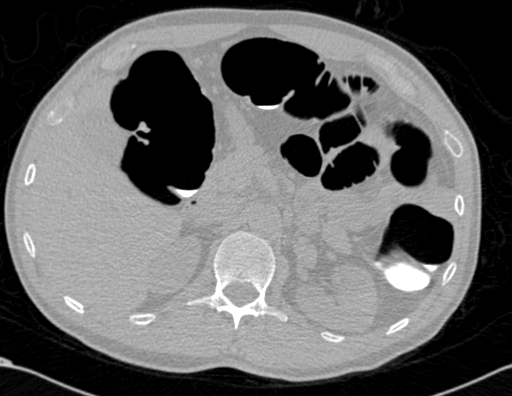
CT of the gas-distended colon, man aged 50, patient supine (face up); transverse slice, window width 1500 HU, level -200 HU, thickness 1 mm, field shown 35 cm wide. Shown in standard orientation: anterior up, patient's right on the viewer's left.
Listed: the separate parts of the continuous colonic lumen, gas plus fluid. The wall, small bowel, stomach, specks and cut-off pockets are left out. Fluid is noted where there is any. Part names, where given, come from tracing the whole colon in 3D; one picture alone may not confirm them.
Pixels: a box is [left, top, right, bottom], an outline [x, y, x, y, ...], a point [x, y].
Height: about 11 cm above the iliac crests. The open lumen of the colon shows in 4 places.
Hepatic flexure running into the ascending colon, on the patient's right, at [111, 51, 214, 204]: 4.7 cm wide, under 5% fluid, contrast-tagged, about 1060 HU, up to 6 mm deep, fluid at [177, 188, 197, 196]. Transverse colon, on the patient's left, at outline [255, 38, 293, 43, 313, 52, 316, 63, 323, 64, 314, 86, 328, 72, 327, 86, 334, 80, 339, 91, 348, 97, 348, 104, 325, 117, 307, 118, 285, 109, 285, 103, 295, 94, 293, 88, 274, 104, 256, 104, 249, 94, 235, 92, 223, 77, 222, 60, 231, 47]: 4.2 cm wide, gas, with bright residue at its wall. Descending colon, on the patient's left, at outline [403, 205, 420, 207, 451, 226, 449, 256, 434, 270, 428, 271, 423, 265, 424, 261, 411, 255, 397, 242, 393, 241, 386, 251, 380, 251, 391, 217]: 3.1 cm wide, fluid fills about 5%, tagged bright, near 610 HU, up to 6 mm deep, fluid at [423, 263, 439, 271]. Transverse colon near the left colic (splenic) flexure, on the patient's left, at [391, 125, 430, 185]: 2.3 cm wide.